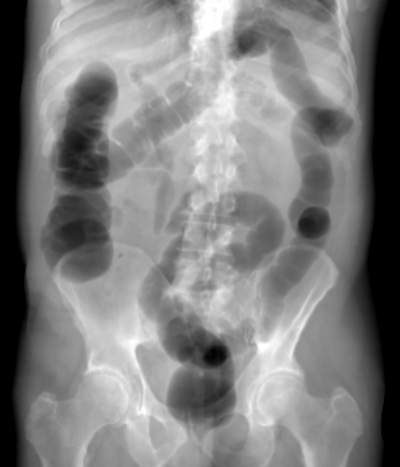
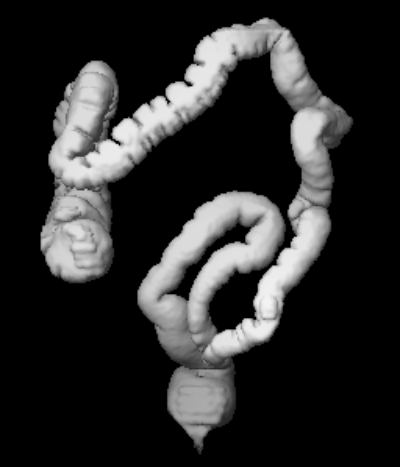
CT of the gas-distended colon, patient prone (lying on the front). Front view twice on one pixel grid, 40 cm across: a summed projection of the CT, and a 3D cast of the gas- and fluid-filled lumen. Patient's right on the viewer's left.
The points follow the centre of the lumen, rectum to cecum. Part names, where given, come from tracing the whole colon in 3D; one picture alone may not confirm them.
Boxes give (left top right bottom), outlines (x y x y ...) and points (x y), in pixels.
Rectum: (201 452) -> (189 417) -> (184 386) -> (199 382).
Rectosigmoid region: (199 382) -> (204 357) -> (194 337).
Sigmoid colon: (194 337) -> (175 313) -> (154 290) -> (177 258) -> (204 230) -> (234 208) -> (270 220) -> (259 252) -> (224 265) -> (201 295) -> (205 329) -> (213 358) -> (227 341) -> (263 330) -> (266 322).
Sigmoid-descending junction: (266 322) -> (276 285) -> (300 257) -> (309 239).
Descending colon: (309 239) -> (313 225) -> (302 212) -> (316 180) -> (307 148) -> (320 123) -> (335 132) -> (313 113) -> (303 82) -> (285 58).
Left colic (splenic) flexure: (285 58) -> (262 39) -> (238 42).
Transverse colon: (238 42) -> (215 70) -> (191 101) -> (157 123) -> (130 150) -> (99 176) -> (66 166) -> (80 134) -> (79 113).
Hepatic flexure: (79 113) -> (90 86) -> (91 102).
Ascending colon: (91 102) -> (81 135) -> (84 175) -> (84 194).
Cecum-ascending junction: (84 194) -> (76 224).
Cecum: (76 224) -> (72 249) -> (77 257).
Centerline length 179 cm. It holds 1,880 mL of gas and 20 mL of fluid. The lumen is widest in the cecum-ascending junction (4.3 cm). Above the top of the iliac crests, the splenic flexure rises 20 cm and the hepatic flexure 15 cm. A sigmoid loop reaches 3 cm above the top of the iliac crests.